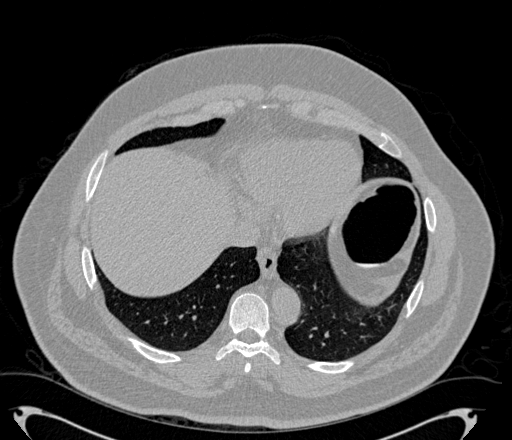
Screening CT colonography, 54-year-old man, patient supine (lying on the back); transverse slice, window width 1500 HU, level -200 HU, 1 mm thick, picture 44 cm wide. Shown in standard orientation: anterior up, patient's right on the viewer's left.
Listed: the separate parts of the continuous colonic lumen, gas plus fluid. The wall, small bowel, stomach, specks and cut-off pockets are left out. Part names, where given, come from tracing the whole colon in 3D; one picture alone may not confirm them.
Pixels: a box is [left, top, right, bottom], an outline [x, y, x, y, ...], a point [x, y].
Level: about 22 cm above the iliac crests. The open lumen of the colon shows in one place.
1. Left colic (splenic) flexure, on the patient's left: [343, 185, 415, 267]; 5.2 cm wide; under 5% fluid, tagged bright, near 360 HU, up to 4 mm deep, fluid at [358, 263, 377, 267].